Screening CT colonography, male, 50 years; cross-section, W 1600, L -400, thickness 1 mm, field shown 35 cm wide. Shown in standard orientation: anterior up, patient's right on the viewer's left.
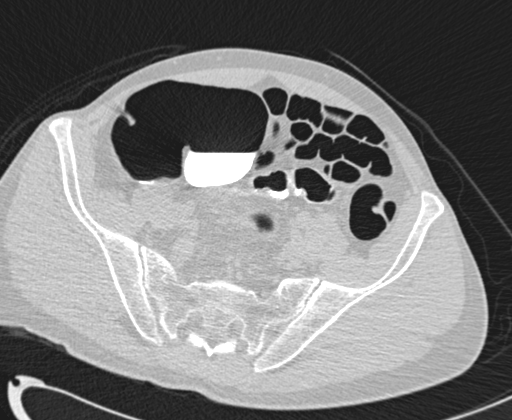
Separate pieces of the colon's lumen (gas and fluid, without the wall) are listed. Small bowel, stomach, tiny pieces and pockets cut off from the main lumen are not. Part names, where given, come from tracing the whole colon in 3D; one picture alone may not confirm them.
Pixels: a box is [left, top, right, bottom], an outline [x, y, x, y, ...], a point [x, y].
Position: supine, as the fluid layers on the posterior side.
Height: about 7 cm below the top of the iliac crests. 3 separate pieces of colon lumen.
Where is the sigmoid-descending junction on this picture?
On the patient's left, [384, 202, 394, 219], 0.7 cm wide, gas only.
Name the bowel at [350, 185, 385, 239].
Sigmoid colon, 1.9 cm wide, gas only.
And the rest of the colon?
Stretch from the ascending colon to the cecum, on the patient's right, [112, 81, 267, 186], 5.3 cm wide, about 15% fluid, contrast-tagged, about 2150 HU, up to 25 mm deep, fluid at [190, 150, 253, 186].